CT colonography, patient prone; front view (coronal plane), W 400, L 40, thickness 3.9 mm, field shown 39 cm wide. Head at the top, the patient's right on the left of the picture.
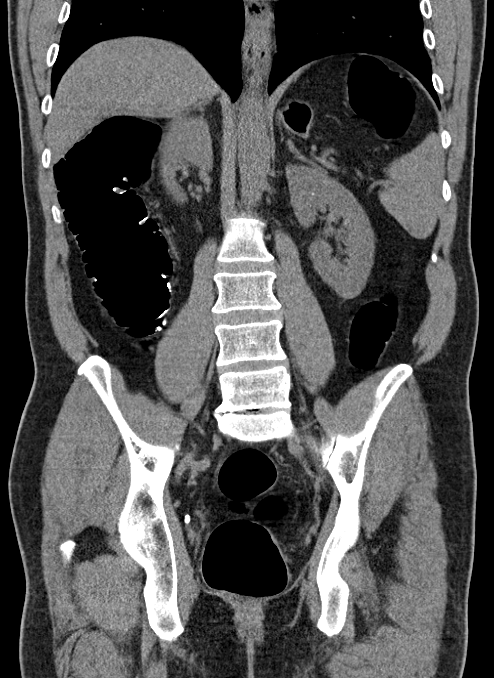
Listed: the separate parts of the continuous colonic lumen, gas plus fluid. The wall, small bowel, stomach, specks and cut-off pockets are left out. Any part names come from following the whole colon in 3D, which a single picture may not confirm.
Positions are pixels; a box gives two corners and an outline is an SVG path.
The open lumen of the colon shows in 6 places.
1. Hepatic flexure running into the ascending colon, on the patient's right: outline M113 118L158 128L145 178L134 185L123 174L127 187L110 188L117 196L131 190V198L141 201L145 216L136 224L155 223L151 234H159L170 264L168 273H159L166 307L125 325L105 304L95 274L89 276L88 250L77 238L81 232L69 225L55 175V166L68 161L77 143Z; 5.5 cm wide; gas-filled; some tagged residue lies along the wall.
2. Ascending colon, on the patient's right: x1=130 y1=322 x2=159 y2=334; 0.7 cm wide; gas-filled; some tagged residue lies along the wall.
3. Rectum, near the midline: x1=203 y1=521 x2=285 y2=595; 5.4 cm wide; filled with gas.
4. Rectosigmoid region, near the midline: x1=219 y1=452 x2=275 y2=497; 3.4 cm wide; gas-filled, no fluid.
5. Descending colon running into the left colic (splenic) flexure, on the patient's left: x1=349 y1=57 x2=411 y2=135; 3.9 cm wide; no fluid.
6. Descending colon, on the patient's left: x1=351 y1=303 x2=392 y2=366; 2.8 cm wide; no fluid.